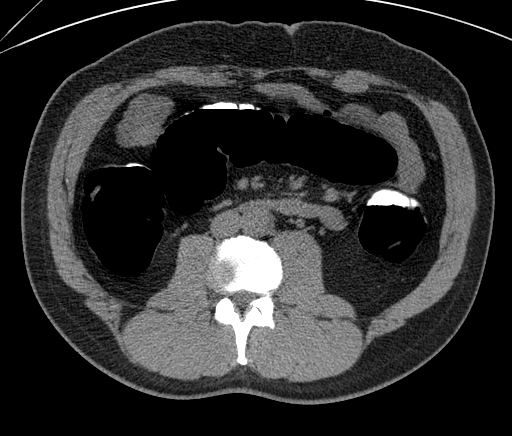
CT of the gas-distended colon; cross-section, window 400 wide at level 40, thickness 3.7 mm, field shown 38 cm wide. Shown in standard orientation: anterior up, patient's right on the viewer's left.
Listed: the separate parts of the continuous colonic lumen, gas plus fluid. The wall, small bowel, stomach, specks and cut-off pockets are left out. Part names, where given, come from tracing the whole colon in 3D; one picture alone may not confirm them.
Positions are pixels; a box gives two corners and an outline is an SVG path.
The fluid lies against the anterior wall of the bowel, so the patient is prone (face down).
The slice lies about 6 cm above the top of the iliac crests. 3 separate pieces of colon lumen.
1. Ascending colon, on the patient's right: x1=83 y1=167 x2=161 y2=274; 4.3 cm wide; gas-filled; some tagged residue lies along the wall.
2. Transverse colon, across the midline: outline M217 103L258 108L270 116L272 131L279 118L286 145L292 118L307 116L334 122L386 144L394 155V166L382 178L357 182L334 179L288 159L261 158L238 165L218 144L214 150L224 158L221 190L206 197L194 186L198 206L181 210L168 197L154 169L153 154L160 153L158 141L169 127L202 107Z; 4.2 cm wide; a little fluid, tagged (550 HU), up to 7 mm deep, fluid at x1=202 y1=103 x2=259 y2=112.
3. Descending colon, on the patient's left: outline M383 190L395 192L402 197L404 206L401 207V214L405 218L419 217L424 224L423 231L409 253L397 260L386 254L397 248L407 247L410 242L408 240L397 237L385 243L378 252H372L360 239L361 226L369 202L376 193Z; 2.9 cm wide; 20% of it is fluid, contrast-tagged, about 830 HU, up to 14 mm deep, fluid at x1=369 y1=190 x2=404 y2=208.